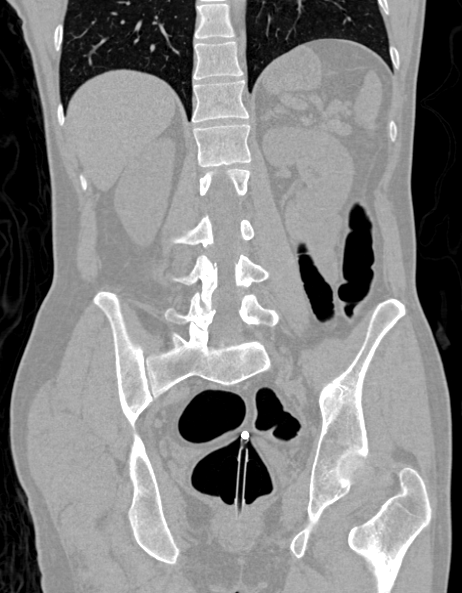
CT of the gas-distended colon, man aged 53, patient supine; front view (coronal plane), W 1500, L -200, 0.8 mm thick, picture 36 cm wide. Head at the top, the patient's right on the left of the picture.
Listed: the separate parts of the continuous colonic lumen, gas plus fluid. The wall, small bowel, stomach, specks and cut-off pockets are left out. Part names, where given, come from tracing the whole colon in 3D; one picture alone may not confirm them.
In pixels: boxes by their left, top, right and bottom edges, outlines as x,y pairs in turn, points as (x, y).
5 separate pieces of colon lumen.
Rectosigmoid region, near the midline, at (l=179, t=390, r=244, b=441): 3.6 cm wide, no fluid. Rectum, near the midline, at outline (239,436,239,447,235,457,237,464,234,497,233,502,229,504,219,495,204,493,196,489,192,483,192,475,201,460,209,454,227,447): 3.1 cm wide, gas-filled; some tagged residue lies along the wall. Rectum, near the midline, at outline (248,441,266,468,271,483,271,490,269,493,257,496,250,503,246,503,245,498,247,463,250,459,249,450,246,447): 2.0 cm wide, gas-filled; some tagged residue lies along the wall. Sigmoid colon, on the patient's left, at outline (263,388,270,389,278,399,282,411,288,413,298,422,299,427,293,436,287,439,276,436,273,433,277,427,276,424,266,429,256,427,258,417,256,396,257,392): 2.0 cm wide, filled with gas. Descending colon near the sigmoid colon, on the patient's left, at outline (356,205,363,210,370,223,373,261,369,267,372,277,366,294,354,302,352,312,348,315,345,307,350,303,341,299,338,291,348,282,343,272,344,253,347,237,353,230,349,224,350,213): 2.3 cm wide, gas-filled, no fluid.